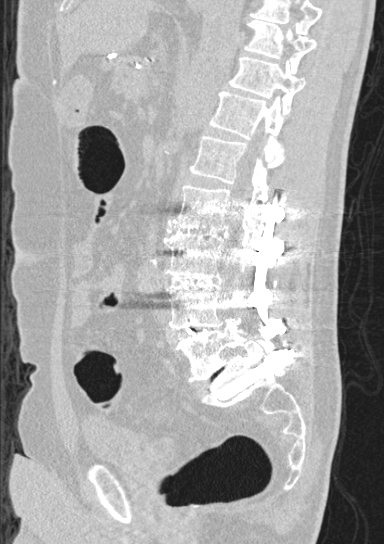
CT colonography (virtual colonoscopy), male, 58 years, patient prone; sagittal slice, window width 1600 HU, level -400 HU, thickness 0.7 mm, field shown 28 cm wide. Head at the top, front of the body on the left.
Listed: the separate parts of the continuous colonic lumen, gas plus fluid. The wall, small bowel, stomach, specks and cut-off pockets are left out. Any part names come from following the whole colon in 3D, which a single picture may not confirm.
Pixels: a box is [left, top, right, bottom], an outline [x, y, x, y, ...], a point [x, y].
The plane lies in the midline. The open lumen of the colon shows in 3 places.
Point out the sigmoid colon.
[74, 352, 120, 402], 2.7 cm wide, gas-filled, no fluid.
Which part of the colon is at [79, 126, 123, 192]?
Transverse colon, 3.1 cm wide, gas only.
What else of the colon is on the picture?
Rectum, [160, 437, 271, 505], 4.2 cm wide, gas only.